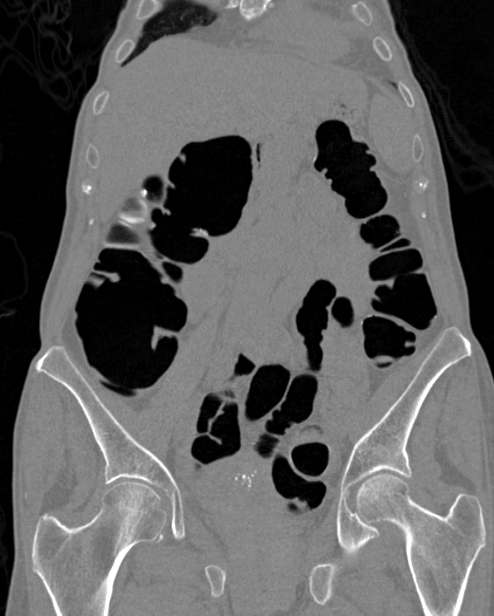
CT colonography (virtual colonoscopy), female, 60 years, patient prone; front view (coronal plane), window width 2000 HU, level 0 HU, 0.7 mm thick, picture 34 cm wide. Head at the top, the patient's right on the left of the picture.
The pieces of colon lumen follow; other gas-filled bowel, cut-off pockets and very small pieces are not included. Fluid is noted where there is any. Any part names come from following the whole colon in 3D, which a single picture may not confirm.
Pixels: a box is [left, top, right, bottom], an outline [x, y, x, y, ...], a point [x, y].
11 separate pieces of colon lumen.
1. Ascending colon near the cecum, on the patient's right: [76, 248, 186, 394]; 5.2 cm wide.
2. Ascending colon, on the patient's right: [104, 224, 135, 246]; 1.6 cm wide; part gas, part fluid.
3. Right colic (hepatic) flexure running into the ascending colon, on the patient's right: [145, 177, 161, 196]; 1.0 cm wide.
4. Transverse colon running into the right colic (hepatic) flexure, on the patient's right: [150, 136, 251, 262]; 4.9 cm wide; gas, with bright residue at its wall.
5. Transverse colon, on the patient's right: [163, 262, 181, 279]; 0.8 cm wide.
6. Sigmoid colon, on the patient's left: [292, 443, 327, 474]; 2.1 cm wide.
7. Left colic (splenic) flexure running into the transverse colon, on the patient's left: outline [327, 121, 342, 122, 351, 141, 366, 145, 365, 154, 374, 158, 368, 170, 374, 172, 386, 199, 379, 210, 365, 217, 355, 217, 348, 211, 346, 198, 332, 188, 333, 180, 325, 175, 327, 167, 318, 170, 315, 166, 319, 154, 316, 131]; 2.9 cm wide.
8. Transverse colon near the left colic (splenic) flexure, on the patient's left: [360, 215, 398, 247]; 1.9 cm wide; a trace of fluid.
9. Sigmoid-descending junction, on the patient's left: [363, 316, 414, 357]; 2.4 cm wide.
10. Transverse colon, on the patient's left: [370, 249, 435, 328]; 2.9 cm wide.
11. Transverse colon, on the patient's left: [382, 239, 408, 250]; 0.5 cm wide.